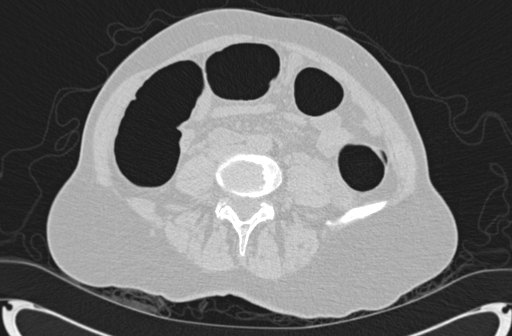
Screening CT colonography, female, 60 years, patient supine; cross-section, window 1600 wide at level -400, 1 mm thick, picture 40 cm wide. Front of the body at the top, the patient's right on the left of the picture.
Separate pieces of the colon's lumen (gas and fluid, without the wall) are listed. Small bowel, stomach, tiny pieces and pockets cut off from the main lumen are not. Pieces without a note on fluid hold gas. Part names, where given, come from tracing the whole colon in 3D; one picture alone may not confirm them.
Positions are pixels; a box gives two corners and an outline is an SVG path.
Level: at the top of the iliac crests. The open lumen of the colon shows in 4 places.
Ascending colon near the cecum, on the patient's right, at outline M181 61H191L200 69L202 88L188 117L175 127L180 136L174 170L159 185L136 184L121 171L116 160L115 140L121 121L144 83L159 70Z: 5.0 cm wide. Transverse colon, near the midline, at x1=206 y1=43 x2=278 y2=99: 4.3 cm wide. Transverse colon, on the patient's left, at x1=295 y1=68 x2=342 y2=115: 3.3 cm wide. Descending colon near the sigmoid colon, on the patient's left, at x1=339 y1=145 x2=383 y2=190: 3.1 cm wide.